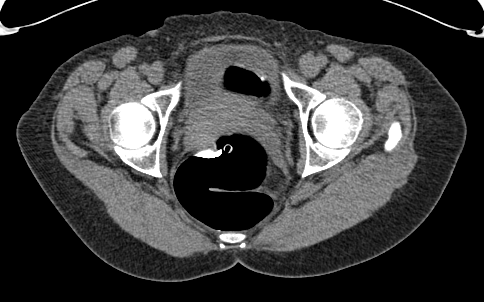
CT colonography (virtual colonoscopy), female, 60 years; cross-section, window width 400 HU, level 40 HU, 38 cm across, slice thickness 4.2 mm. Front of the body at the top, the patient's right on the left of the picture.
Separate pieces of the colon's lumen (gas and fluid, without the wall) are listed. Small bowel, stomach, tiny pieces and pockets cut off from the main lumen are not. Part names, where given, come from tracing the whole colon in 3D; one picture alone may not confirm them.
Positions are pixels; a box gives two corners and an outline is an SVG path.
The fluid lies against the front wall of the bowel, so the patient is prone.
The slice lies about 12 cm below the top of the iliac crests. The open lumen of the colon shows in 2 places.
1. Rectum near the sigmoid colon, near the midline: x1=175 y1=137 x2=271 y2=229; 3.0 cm wide; under 5% fluid, tagged bright, near 1360 HU, up to 7 mm deep, fluid at x1=196 y1=150 x2=221 y2=158.
2. Sigmoid colon, near the midline: outline M234 68L249 73L255 77L265 87L263 92L255 93L234 86L228 78V73L230 70Z; 1.4 cm wide; gas only.